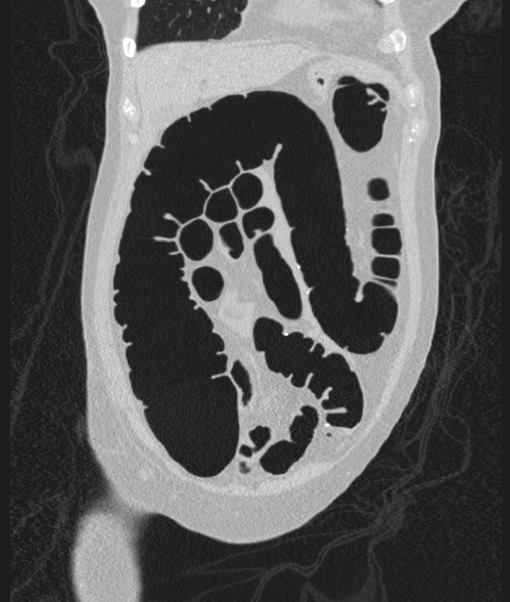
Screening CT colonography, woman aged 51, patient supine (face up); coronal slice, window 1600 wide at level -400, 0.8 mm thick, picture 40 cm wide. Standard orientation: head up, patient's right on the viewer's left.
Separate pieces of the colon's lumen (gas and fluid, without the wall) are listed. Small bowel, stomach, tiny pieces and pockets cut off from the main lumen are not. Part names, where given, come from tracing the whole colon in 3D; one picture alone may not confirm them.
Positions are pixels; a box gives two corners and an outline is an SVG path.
Colon lumen: 7 pieces.
1. Colonic loop, across the midline: outline M257 91L296 97L323 125L338 174L350 273L358 282L353 299L361 302L364 286L373 283L392 297L396 313L391 330L379 333V346L365 353L342 347L323 330L309 298L314 287L306 283L292 245L295 227L276 187L281 142L255 167L244 169L237 159L238 172L227 183L211 188L199 178L209 194L201 213L181 222L165 212L162 217L177 225L175 234L151 238L174 243L176 250L167 253L181 255L179 279L187 297L221 339L223 348L215 353L226 356L225 370L210 378L227 377L236 393L233 457L216 474L201 476L169 454L147 420L148 405L133 391L126 355L133 343L123 338L128 325L115 316L120 291L114 277L135 183L142 172L151 175L145 162L152 148L165 147V131L181 118L190 122L192 113L210 111L226 96L246 98Z; 6.7 cm wide; gas only.
2. Colonic loop, on the patient's left: outline M262 317L276 321L283 336L299 333L304 339H310L309 352L320 344L323 358L334 353L342 356L361 392L359 421L351 427L327 421L328 414L348 411L344 405L325 409L322 403L330 397L333 387L327 386L317 397L308 386L312 372L307 374L303 385L297 386L292 383V373L285 376L269 368L266 352L256 348L254 337L255 324Z; 3.0 cm wide; gas only.
3. Colonic loop, on the patient's left: x1=333 y1=77 x2=387 y2=151; 3.3 cm wide; gas only.
4. Colonic loop, on the patient's left: x1=369 y1=179 x2=387 y2=199; 1.3 cm wide; filled with gas.
5. Colonic loop, on the patient's left: x1=372 y1=257 x2=398 y2=277; 1.5 cm wide; no fluid.
6. Colonic loop, on the patient's left: x1=373 y1=228 x2=400 y2=254; 2.0 cm wide; gas-filled, no fluid.
7. Colonic loop, on the patient's left: x1=374 y1=214 x2=392 y2=225; 0.9 cm wide; gas only.